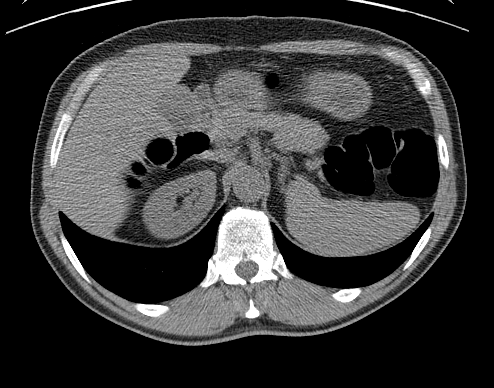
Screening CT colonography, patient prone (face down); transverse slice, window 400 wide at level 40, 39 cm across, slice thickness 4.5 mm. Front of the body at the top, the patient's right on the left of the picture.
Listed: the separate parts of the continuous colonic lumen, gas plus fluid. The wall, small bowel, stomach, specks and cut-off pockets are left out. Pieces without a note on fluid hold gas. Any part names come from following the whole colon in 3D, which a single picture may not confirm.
Pixels: a box is [left, top, right, bottom], an outline [x, y, x, y, ...], a point [x, y].
Height: about 15 cm above the top of the iliac crests. 4 separate pieces of colon lumen.
| Part | Side | Place | Width |
| --- | --- | --- | --- |
| colonic loop | on the patient's right | [152, 143, 170, 159] | 1.2 cm |
| colonic loop | on the patient's left | outline [355, 136, 361, 137, 367, 152, 365, 161, 372, 175, 372, 178, 363, 177, 359, 180, 362, 183, 372, 184, 372, 189, 367, 193, 353, 192, 339, 186, 329, 176, 326, 169, 332, 170, 337, 175, 340, 174, 340, 171, 326, 160, 326, 152, 333, 147, 346, 155, 348, 150, 344, 144, 348, 138] | 2.2 cm |
| colonic loop | on the patient's left | outline [375, 129, 382, 129, 388, 132, 394, 149, 394, 152, 388, 163, 378, 167, 374, 163, 370, 146, 367, 140, 363, 137, 363, 134, 365, 134, 367, 131] | 1.8 cm |
| colonic loop | on the patient's left | [389, 133, 438, 194] | 3.0 cm |